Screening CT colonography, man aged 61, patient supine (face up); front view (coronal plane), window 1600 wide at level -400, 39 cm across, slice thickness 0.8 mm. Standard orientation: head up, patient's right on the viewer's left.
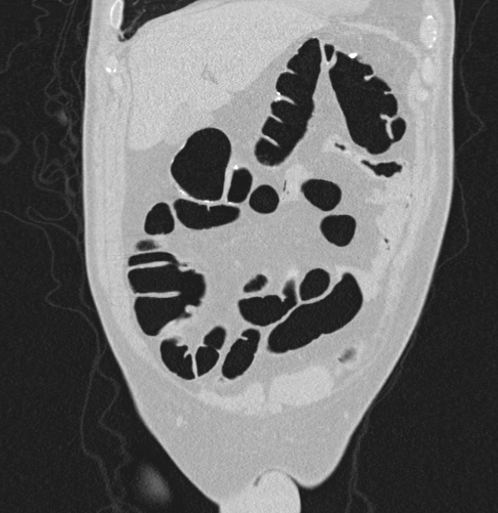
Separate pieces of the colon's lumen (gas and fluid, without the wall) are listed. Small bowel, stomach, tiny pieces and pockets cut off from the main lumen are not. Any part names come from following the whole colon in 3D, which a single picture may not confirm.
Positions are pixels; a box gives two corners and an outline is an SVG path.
7 separate pieces of colon lumen.
| Part | Side | Place | Width | Content |
| --- | --- | --- | --- | --- |
| cecum | on the patient's right | outline M157 252L170 254L179 271L191 270L200 274L204 289L198 304L187 303L183 307L188 315L182 313L170 319L156 334L151 335L145 333L138 321L135 309L137 298H171L181 292L136 291L128 276L131 270L161 267L172 262L153 260L130 265L129 260L132 256Z | 2.5 cm | gas only |
| transverse colon | on the patient's right | x1=171 y1=128 x2=230 y2=200 | 3.9 cm | gas only |
| transverse colon | near the midline | x1=228 y1=169 x2=251 y2=202 | 1.5 cm | gas-filled, no fluid |
| transverse colon | on the patient's left | outline M310 39L317 40L320 61L305 130L281 161L273 164L266 160L261 162L255 152L262 138L275 146L280 145L262 129L269 118L279 123L282 120L273 114L271 104L282 100L296 103L277 90L278 79L281 74L296 73L288 67V62Z | 2.1 cm | gas-filled, no fluid |
| sigmoid colon | on the patient's left | outline M347 273L353 277L361 295L360 306L349 321L331 332H322L303 345L284 351L272 350L269 337L273 330L299 306L318 302L329 295Z | 2.8 cm | no fluid |
| transverse colon | on the patient's left | x1=325 y1=45 x2=333 y2=59 | 0.6 cm | gas only |
| transverse colon | on the patient's left | outline M337 52L369 66L372 73L365 74L364 81L374 77L380 80L389 88L382 92L391 94L396 101L395 114L380 113L379 117L385 120L384 129L391 140L394 138L393 121L401 119L404 131L380 153H371L350 134L329 73L336 64Z | 3.3 cm | gas-filled, no fluid |